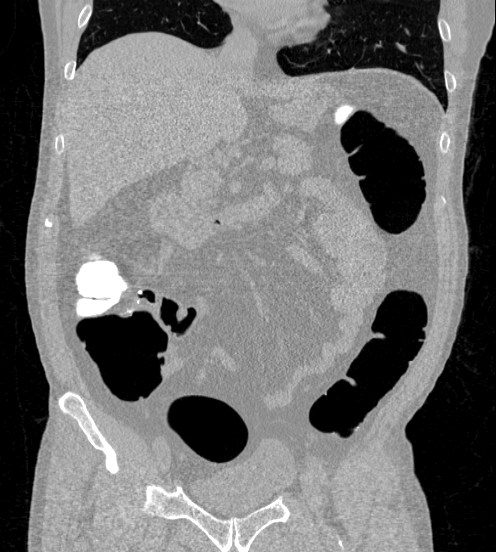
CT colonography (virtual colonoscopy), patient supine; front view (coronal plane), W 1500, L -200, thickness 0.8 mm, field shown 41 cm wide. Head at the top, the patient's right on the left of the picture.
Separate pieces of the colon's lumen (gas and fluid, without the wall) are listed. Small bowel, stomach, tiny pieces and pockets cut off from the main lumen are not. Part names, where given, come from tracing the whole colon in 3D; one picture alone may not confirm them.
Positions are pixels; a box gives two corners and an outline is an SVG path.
5 separate pieces of colon lumen.
1. Cecum near the ascending colon, on the patient's right: x1=76 y1=258 x2=126 y2=315; 3.4 cm wide; filled with fluid, contrast-tagged, about 1000 HU.
2. Cecum, on the patient's right: x1=77 y1=311 x2=167 y2=400; 5.1 cm wide; gas-filled; some tagged residue lies along the wall.
3. Sigmoid colon near the rectum, on the patient's right: x1=168 y1=396 x2=247 y2=462; 4.6 cm wide; no fluid.
4. Descending colon near the sigmoid colon, on the patient's left: outline M397 291L416 293L425 305L426 322L421 327L424 337L417 339L422 342L420 347L393 386L350 428L348 435L321 431L310 421L311 407L341 379L356 386L347 372L371 339L386 337L373 331L372 325L387 295Z; 3.8 cm wide; gas only.
5. Descending colon near the left colic (splenic) flexure, on the patient's left: outline M360 111L369 113L406 140L421 162L420 179L425 184V195L413 222L399 232L383 229L376 222L372 204L359 183L366 175H359L350 167L349 157L363 145L348 152L341 142L343 125Z; 4.7 cm wide; gas-filled; some tagged residue lies along the wall.